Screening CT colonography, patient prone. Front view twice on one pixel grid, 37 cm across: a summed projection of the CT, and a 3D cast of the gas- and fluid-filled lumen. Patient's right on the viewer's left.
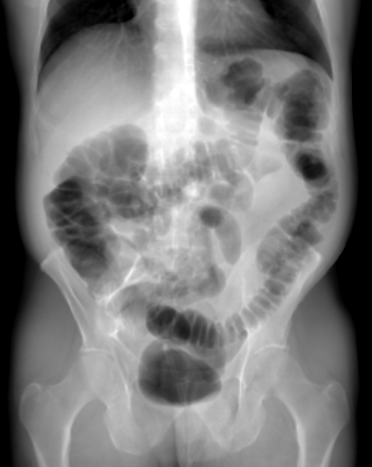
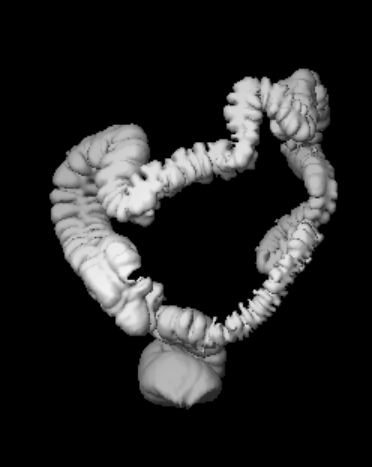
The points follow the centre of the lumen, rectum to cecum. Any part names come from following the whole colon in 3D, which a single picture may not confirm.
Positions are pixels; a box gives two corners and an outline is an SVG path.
Rectum: (x=181, y=399) to (x=169, y=365) to (x=204, y=358) to (x=208, y=345).
Rectosigmoid region: (x=208, y=345) to (x=184, y=323) to (x=162, y=319).
Sigmoid colon: (x=162, y=319) to (x=175, y=330) to (x=191, y=335) to (x=228, y=337) to (x=256, y=314) to (x=279, y=285) to (x=297, y=252) to (x=309, y=233) to (x=298, y=240).
Junction of the sigmoid and descending colon: (x=298, y=240) to (x=271, y=267) to (x=272, y=246) to (x=284, y=230).
Descending colon: (x=284, y=230) to (x=313, y=214) to (x=320, y=183) to (x=313, y=167) to (x=297, y=153) to (x=306, y=116) to (x=305, y=100).
Left colic (splenic) flexure: (x=305, y=100) to (x=297, y=92) to (x=299, y=119).
Transverse colon: (x=299, y=119) to (x=286, y=114) to (x=254, y=94) to (x=244, y=122) to (x=242, y=158) to (x=203, y=164) to (x=169, y=177) to (x=140, y=203) to (x=118, y=193) to (x=130, y=159) to (x=131, y=154).
Right colic (hepatic) flexure: (x=131, y=154) to (x=106, y=154) to (x=79, y=177).
Ascending colon: (x=79, y=177) to (x=81, y=214) to (x=85, y=242) to (x=95, y=263) to (x=104, y=267).
Upper cecum or lowest ascending colon: (x=104, y=267) to (x=108, y=290).
Cecum: (x=108, y=290) to (x=133, y=309) to (x=137, y=308).
The colon measures 155 cm along its middle. It holds 1,530 mL of gas and 90 mL of fluid. The largest share of the fluid, 40 mL, is in the upper cecum or lowest ascending colon. The lumen is widest in the rectum (4.3 cm). The splenic flexure is 15 cm and the hepatic flexure 7 cm above the iliac crests.